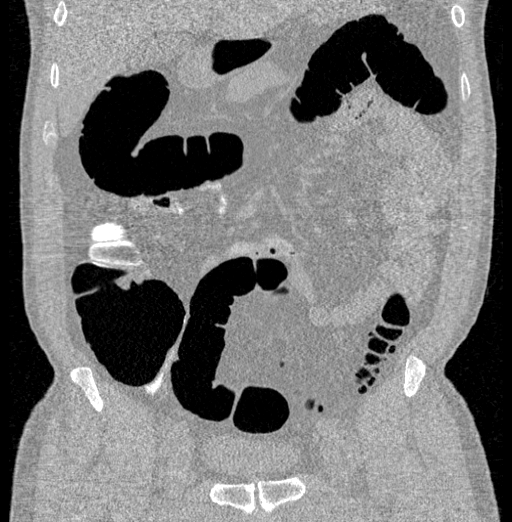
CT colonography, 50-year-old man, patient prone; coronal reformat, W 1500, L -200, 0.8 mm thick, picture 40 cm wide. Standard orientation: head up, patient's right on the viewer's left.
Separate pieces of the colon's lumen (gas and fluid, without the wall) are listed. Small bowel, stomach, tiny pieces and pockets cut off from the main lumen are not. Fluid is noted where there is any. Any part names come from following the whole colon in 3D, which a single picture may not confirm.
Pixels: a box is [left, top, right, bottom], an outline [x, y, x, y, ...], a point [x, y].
8 separate pieces of colon lumen.
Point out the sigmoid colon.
On the patient's right, outline [240, 257, 251, 260, 255, 273, 258, 260, 277, 260, 286, 269, 286, 276, 274, 289, 263, 289, 256, 281, 246, 293, 233, 295, 226, 321, 213, 323, 224, 330, 224, 345, 210, 387, 224, 387, 233, 393, 233, 400, 227, 417, 206, 419, 180, 402, 173, 388, 171, 367, 180, 359, 179, 347, 191, 316, 190, 302, 200, 280, 220, 264], 3.2 cm wide; near the midline, [233, 387, 288, 432], 3.4 cm wide; on the patient's left, [369, 339, 387, 352], 0.9 cm wide; on the patient's left, [376, 327, 401, 339], 0.8 cm wide; on the patient's left, [382, 294, 408, 324], 1.8 cm wide.
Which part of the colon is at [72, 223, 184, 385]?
Stretch from the ascending colon to the cecum, 6.4 cm wide, fluid fills about 15%, tagged bright, near 500 HU, fluid at [89, 223, 143, 271].
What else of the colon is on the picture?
Transverse colon near the right colic (hepatic) flexure, on the patient's right, outline [145, 71, 160, 74, 169, 92, 159, 115, 139, 137, 130, 156, 136, 158, 146, 143, 165, 136, 181, 137, 185, 156, 187, 139, 201, 136, 209, 155, 209, 137, 226, 133, 237, 136, 242, 144, 241, 164, 236, 169, 192, 187, 157, 194, 143, 191, 122, 196, 95, 183, 79, 150, 83, 121, 99, 94, 111, 90, 106, 84, 113, 78, 129, 78], 4.5 cm wide.
Transverse colon, on the patient's left, outline [369, 15, 383, 16, 396, 28, 397, 36, 402, 35, 404, 42, 418, 49, 443, 86, 444, 106, 425, 114, 415, 110, 420, 98, 411, 106, 393, 98, 376, 80, 378, 73, 373, 73, 364, 50, 360, 59, 369, 75, 355, 85, 350, 81, 350, 90, 345, 93, 334, 89, 341, 96, 336, 110, 299, 121, 291, 111, 291, 103, 294, 98, 301, 103, 296, 91, 305, 72, 310, 70, 312, 55, 337, 30], 4.0 cm wide.